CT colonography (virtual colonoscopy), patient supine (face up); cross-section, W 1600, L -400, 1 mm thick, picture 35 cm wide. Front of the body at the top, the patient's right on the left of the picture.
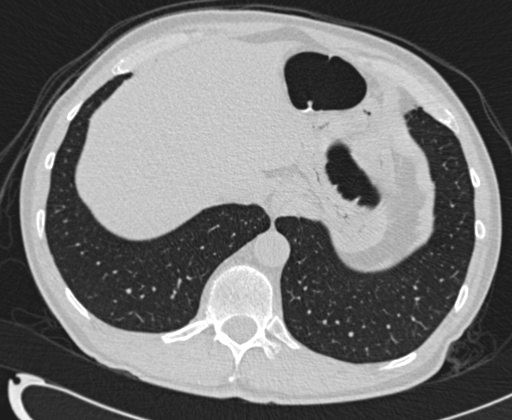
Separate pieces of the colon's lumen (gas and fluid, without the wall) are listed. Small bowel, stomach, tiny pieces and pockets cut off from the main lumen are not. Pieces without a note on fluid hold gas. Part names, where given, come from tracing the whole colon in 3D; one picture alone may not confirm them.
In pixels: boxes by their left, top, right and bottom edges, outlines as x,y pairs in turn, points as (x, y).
Height: about 15 cm above the top of the iliac crests. 2 separate pieces of colon lumen.
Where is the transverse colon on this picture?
On the patient's left, (l=285, t=52, r=365, b=111), 3.4 cm wide; splenic flexure running into the transverse colon, on the patient's left, outline (334,146,345,148,352,161,363,172,377,194,378,198,375,204,360,204,359,201,362,197,360,195,351,199,344,197,343,193,338,190,339,185,331,181,326,165,329,162,328,152), 1.9 cm wide.